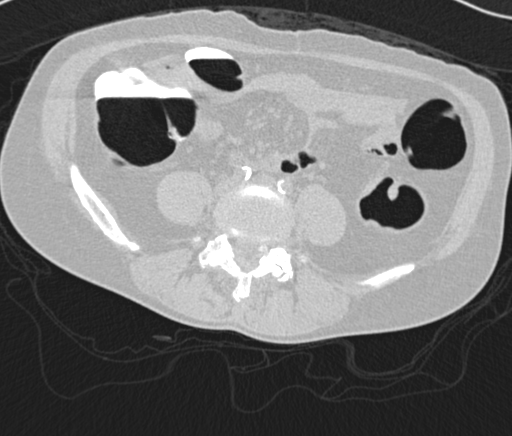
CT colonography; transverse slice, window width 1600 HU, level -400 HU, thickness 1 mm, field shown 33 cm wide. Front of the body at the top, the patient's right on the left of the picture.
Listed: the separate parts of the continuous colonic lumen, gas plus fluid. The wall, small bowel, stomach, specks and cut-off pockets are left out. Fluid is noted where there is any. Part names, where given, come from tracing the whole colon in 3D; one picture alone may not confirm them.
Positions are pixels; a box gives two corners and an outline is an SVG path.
The fluid lies against the anterior wall of the bowel, so the patient is prone.
Height: at the top of the iliac crests. The open lumen of the colon shows in 4 places.
1. Cecum near the ascending colon, on the patient's right: x1=96 y1=68 x2=195 y2=165; 4.2 cm wide; about 30% fluid, tagged bright, near 920 HU, up to 21 mm deep, fluid at x1=96 y1=68 x2=192 y2=100.
2. Transverse colon, near the midline: x1=188 y1=48 x2=241 y2=90; 2.2 cm wide; 30% of it is fluid, tagged bright, near 1090 HU, up to 9 mm deep, fluid at x1=188 y1=48 x2=232 y2=61.
3. Descending colon near the sigmoid colon, on the patient's left: outline M387 178L392 181L386 189V196L390 201L397 198L401 186H406L413 189L422 202L420 216L407 226L383 225L376 219L365 218L362 215L361 200L370 195Z; 1.9 cm wide.
4. Transverse colon, on the patient's left: x1=402 y1=100 x2=465 y2=168; 3.4 cm wide.
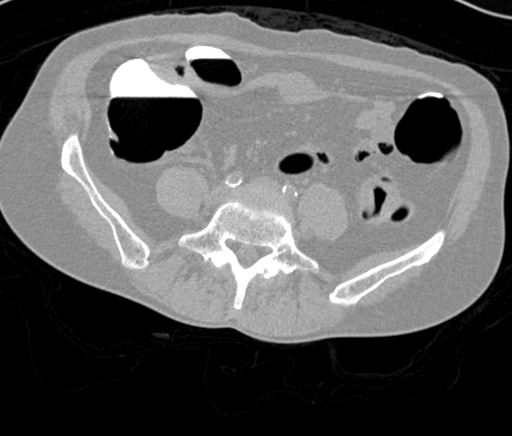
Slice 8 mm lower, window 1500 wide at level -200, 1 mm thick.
The open lumen of the colon shows in 5 places.
1. Cecum near the ascending colon, on the patient's right: x1=108 y1=59 x2=201 y2=161; 4.8 cm wide; about 30% fluid, tagged bright, near 1250 HU, up to 26 mm deep, fluid at x1=111 y1=59 x2=196 y2=99.
2. Transverse colon, near the midline: x1=189 y1=46 x2=240 y2=85; 2.1 cm wide; 35% of it is fluid, tagged (1060 HU), up to 11 mm deep, fluid at x1=189 y1=46 x2=230 y2=62.
3. Sigmoid colon, on the patient's left: x1=280 y1=154 x2=311 y2=172; 1.1 cm wide.
4. Sigmoid-descending junction, on the patient's left: x1=374 y1=188 x2=385 y2=212; 0.6 cm wide.
5. Transverse colon, on the patient's left: x1=395 y1=98 x2=461 y2=162; 3.7 cm wide; gas, with bright residue at its wall.
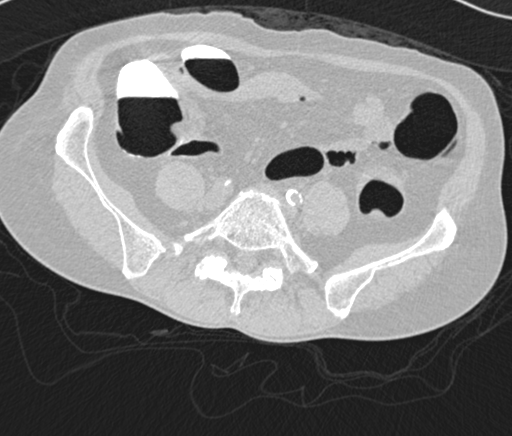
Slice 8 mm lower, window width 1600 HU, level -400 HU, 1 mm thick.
5 separate pieces of colon lumen.
1. Cecum near the ascending colon, on the patient's right: x1=117 y1=60 x2=181 y2=155; 3.7 cm wide; 35% of it is fluid, tagged bright, near 1730 HU, up to 26 mm deep, fluid at x1=118 y1=60 x2=176 y2=99.
2. Transverse colon, on the patient's right: x1=184 y1=45 x2=237 y2=90; 2.4 cm wide; about 30% fluid, contrast-tagged, about 1040 HU, up to 12 mm deep, fluid at x1=184 y1=45 x2=229 y2=62.
3. Sigmoid colon, on the patient's left: x1=266 y1=147 x2=322 y2=179; 1.8 cm wide.
4. Sigmoid-descending junction, on the patient's left: x1=360 y1=181 x2=402 y2=215; 1.7 cm wide.
5. Transverse colon, on the patient's left: x1=394 y1=93 x2=456 y2=158; 3.0 cm wide.